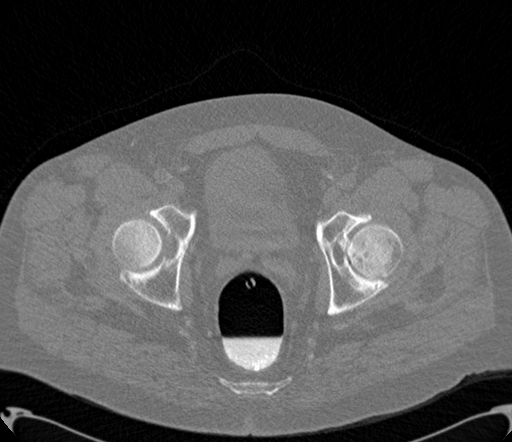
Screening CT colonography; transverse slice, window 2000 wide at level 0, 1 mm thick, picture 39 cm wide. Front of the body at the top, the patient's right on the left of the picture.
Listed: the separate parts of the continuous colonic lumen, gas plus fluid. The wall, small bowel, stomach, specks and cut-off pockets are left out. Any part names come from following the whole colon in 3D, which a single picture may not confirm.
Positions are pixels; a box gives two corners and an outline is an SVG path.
Patient supine: fluid settles along the back wall.
The slice lies about 14 cm below the top of the iliac crests. One piece of colon lumen.
1. Rectum, near the midline: x1=219 y1=273 x2=282 y2=370; 4.8 cm wide; fluid fills about 35%, contrast-tagged, about 700 HU, up to 28 mm deep, fluid at x1=223 y1=334 x2=281 y2=370.
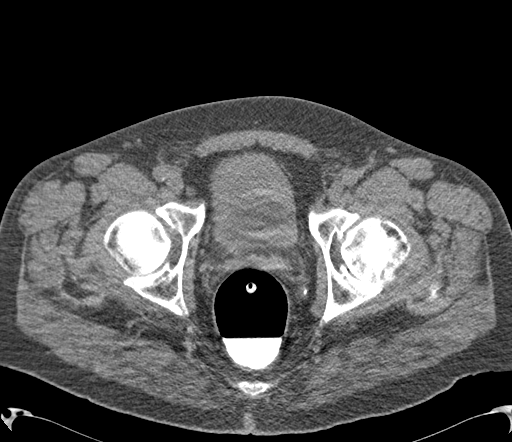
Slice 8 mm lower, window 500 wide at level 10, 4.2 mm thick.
Colon lumen: one piece.
1. Rectum, near the midline: x1=215 y1=272 x2=286 y2=368; 5.3 cm wide; fluid fills about 30%, tagged (680 HU), up to 27 mm deep, fluid at x1=223 y1=334 x2=280 y2=368.
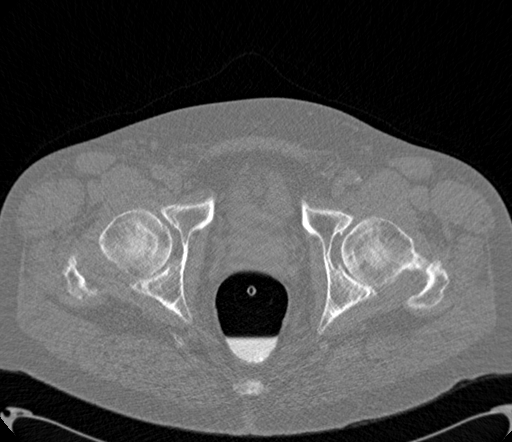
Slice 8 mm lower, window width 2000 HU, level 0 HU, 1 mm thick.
One piece of colon lumen.
1. Rectum, near the midline: x1=216 y1=273 x2=287 y2=363; 5.0 cm wide; fluid fills about 25%, tagged bright, near 660 HU, up to 23 mm deep, fluid at x1=226 y1=334 x2=277 y2=363.